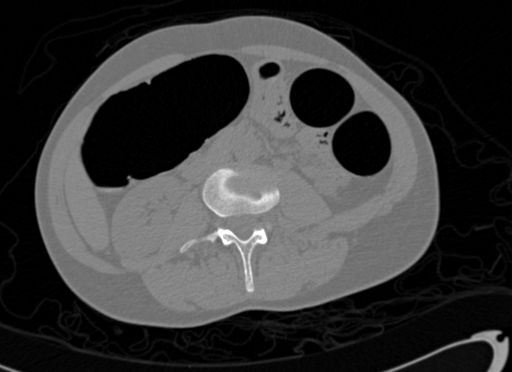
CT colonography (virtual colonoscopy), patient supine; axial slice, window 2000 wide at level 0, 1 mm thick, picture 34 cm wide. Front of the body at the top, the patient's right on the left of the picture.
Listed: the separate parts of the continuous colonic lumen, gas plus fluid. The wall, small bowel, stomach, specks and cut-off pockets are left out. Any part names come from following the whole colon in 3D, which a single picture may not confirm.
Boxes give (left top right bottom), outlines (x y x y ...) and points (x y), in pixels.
Level: about 3 cm above the iliac crests. 3 separate pieces of colon lumen.
Transverse colon running into the hepatic flexure, on the patient's right, at outline (207 55 231 57 242 67 248 93 239 112 173 167 144 178 128 174 126 184 117 186 115 192 105 192 108 186 92 180 82 157 84 138 100 107 113 95 142 83 150 85 161 73): 5.8 cm wide, a little fluid, up to 5 mm deep, fluid at (103 187 117 193). Transverse colon, on the patient's left, at (290 69 353 126): 3.7 cm wide, no fluid. Descending colon, on the patient's left, at (333 112 390 175): 3.7 cm wide, filled with gas.